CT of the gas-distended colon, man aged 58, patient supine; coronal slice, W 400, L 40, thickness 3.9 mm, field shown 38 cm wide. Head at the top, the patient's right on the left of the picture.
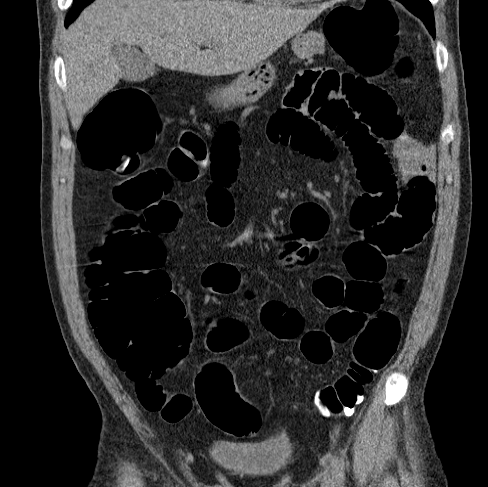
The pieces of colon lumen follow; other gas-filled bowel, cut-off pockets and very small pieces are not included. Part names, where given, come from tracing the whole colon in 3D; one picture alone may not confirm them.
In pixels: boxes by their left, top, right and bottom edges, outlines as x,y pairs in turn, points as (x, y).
7 separate pieces of colon lumen.
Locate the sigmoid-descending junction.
Sigmoid colon near the descending colon, on the patient's left, outline (346,378,361,388,361,393,364,398,357,402,354,401,351,405,352,409,344,413,336,412,326,415,322,414,315,404,315,398,317,393,324,394,328,388,332,389,333,394,341,407,349,406,343,402,336,387,338,382,343,381), 1.6 cm wide, fluid fills about 35%, contrast-tagged, about 550 HU, fluid at (l=354, t=391, r=364, b=402) and (l=315, t=393, r=352, b=414); on the patient's left, (l=352, t=364, r=370, b=380), 0.5 cm wide, no fluid; on the patient's left, (l=354, t=319, r=398, b=367), 2.8 cm wide, no fluid.
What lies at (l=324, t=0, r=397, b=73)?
Left colic (splenic) flexure running into the transverse colon, 4.2 cm wide, gas only.
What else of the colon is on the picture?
Transverse colon near the right colic (hepatic) flexure, on the patient's right, (l=78, t=91, r=157, b=167), 4.3 cm wide, filled with gas.
Ascending colon near the cecum, on the patient's right, outline (126,231,118,241,155,237,163,260,119,273,138,273,141,280,164,272,170,288,150,302,173,295,183,306,179,319,189,323,190,339,172,349,186,352,156,376,151,367,144,377,130,377,133,364,124,369,118,360,133,339,112,357,89,315,91,303,111,299,92,297,111,283,90,283,90,268,104,264,96,252), 4.0 cm wide, filled with gas.
Sigmoid colon, near the midline, outline (218,369,229,373,233,386,232,393,256,412,259,424,254,433,247,434,244,431,238,435,222,428,211,421,199,402,196,378,199,374), 2.8 cm wide, almost all gas.